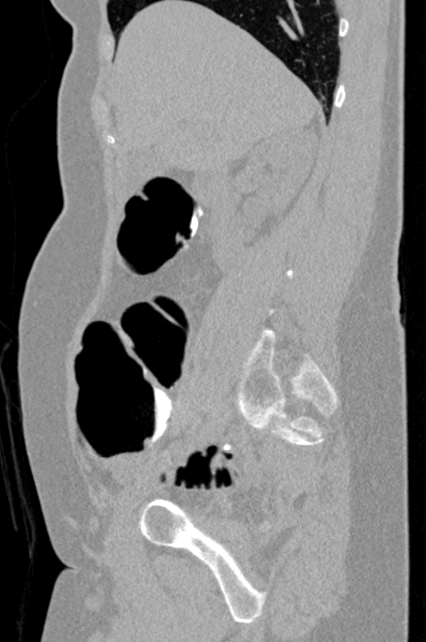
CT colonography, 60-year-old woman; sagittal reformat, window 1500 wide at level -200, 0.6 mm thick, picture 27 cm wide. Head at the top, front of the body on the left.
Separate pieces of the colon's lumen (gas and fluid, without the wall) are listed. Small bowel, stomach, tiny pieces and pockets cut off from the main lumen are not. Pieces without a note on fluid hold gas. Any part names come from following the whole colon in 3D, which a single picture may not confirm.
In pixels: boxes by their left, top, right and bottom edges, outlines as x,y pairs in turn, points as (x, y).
Position: supine (lying on the back), as the fluid layers on the back side.
The plane lies 5 cm right of the midline. 6 separate pieces of colon lumen.
1. Cecum: outline (97,321,108,323,126,354,141,368,143,379,151,387,160,388,170,401,161,435,157,439,145,436,140,450,103,456,79,425,76,357,83,350,86,328); 5.0 cm wide; fluid fills about 10%, contrast-tagged, about 1020 HU, up to 13 mm deep, fluid at (l=152, t=387, r=171, b=439).
2. Transverse colon running into the hepatic flexure: outline (157,177,176,182,190,197,191,211,198,216,198,223,188,238,176,231,174,241,180,246,175,253,155,270,141,274,121,254,118,235,126,218,127,202,134,196,147,201,145,186); 3.6 cm wide; a little fluid, tagged bright, near 720 HU, up to 6 mm deep, fluid at (l=189, t=212, r=198, b=233).
3. Cecum near the ascending colon: outline (141,302,146,302,164,319,184,331,179,375,168,387,158,380,137,354,134,341,122,326,124,312); 3.0 cm wide.
4. Upper cecum or lowest ascending colon: outline (158,297,165,297,166,299,171,300,174,304,179,307,182,311,182,314,186,322,185,327,156,303,155,300); 0.8 cm wide.
5. Sigmoid colon: outline (211,446,214,446,216,449,209,458,208,462,208,469,210,473,208,485,206,486,204,482,200,482,198,485,193,484,192,486,187,487,184,479,179,482,179,485,177,485,177,471,179,468,186,467,189,458,196,452,199,452,203,457,207,456,208,447); 1.5 cm wide.
6. Sigmoid colon: (l=216, t=468, r=230, b=486); 0.7 cm wide.